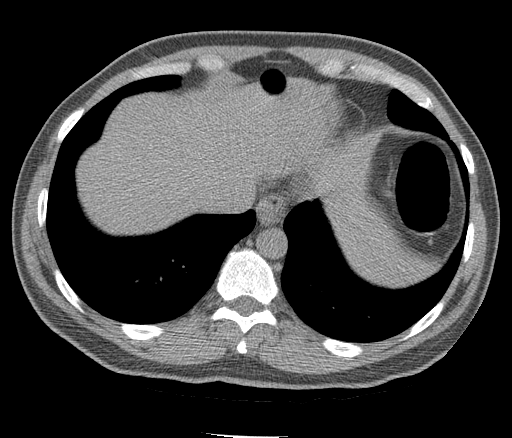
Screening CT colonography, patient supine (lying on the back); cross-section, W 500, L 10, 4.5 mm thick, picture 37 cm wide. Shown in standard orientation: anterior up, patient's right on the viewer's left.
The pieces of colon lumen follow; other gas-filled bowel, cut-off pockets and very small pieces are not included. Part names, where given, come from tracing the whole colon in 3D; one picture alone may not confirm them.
In pixels: boxes by their left, top, right and bottom edges, outlines as x,y pairs in turn, points as (x, y).
The slice lies about 19 cm above the iliac crests. The open lumen of the colon shows in 2 places.
| Part | Side | Place | Width | Content |
| --- | --- | --- | --- | --- |
| transverse colon | near the midline | (l=264, t=72, r=282, b=90) | 1.2 cm | gas-filled, no fluid |
| left colic (splenic) flexure | on the patient's left | (l=397, t=144, r=448, b=228) | 3.6 cm | filled with gas |